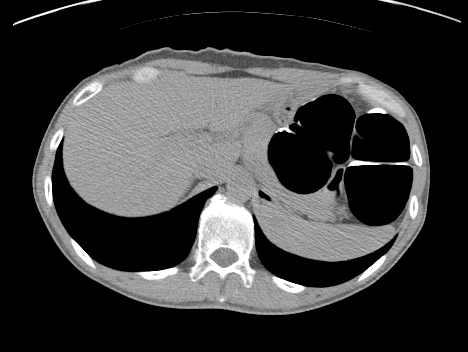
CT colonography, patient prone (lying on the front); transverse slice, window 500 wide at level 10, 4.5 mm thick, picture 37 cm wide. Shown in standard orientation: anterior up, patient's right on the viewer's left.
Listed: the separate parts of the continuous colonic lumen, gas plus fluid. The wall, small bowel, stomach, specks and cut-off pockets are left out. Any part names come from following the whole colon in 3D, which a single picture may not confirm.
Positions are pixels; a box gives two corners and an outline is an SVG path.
Level: about 16 cm above the iliac crests. Colon lumen: 3 pieces.
| Part | Side | Place | Width | Content |
| --- | --- | --- | --- | --- |
| transverse colon | on the patient's left | outline M332 95L346 101L354 115L348 155L337 161L336 151L321 148L331 165L324 183L313 191L294 190L282 182L270 160L271 140L284 131L298 136L290 127L304 128L301 119L295 118L297 112L319 98Z | 3.9 cm | gas, with bright residue at its wall |
| splenic flexure | on the patient's left | x1=345 y1=161 x2=411 y2=223 | 4.5 cm | a little fluid, contrast-tagged, about 870 HU, up to 5 mm deep, fluid at x1=350 y1=161 x2=368 y2=166 |
| descending colon near the splenic flexure | on the patient's left | x1=354 y1=109 x2=408 y2=160 | 3.1 cm | 5% of it is fluid, contrast-tagged, about 970 HU, up to 5 mm deep, fluid at x1=368 y1=109 x2=384 y2=114 |
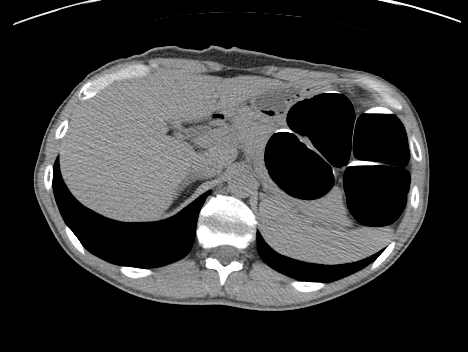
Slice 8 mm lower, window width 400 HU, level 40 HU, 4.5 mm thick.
4 separate pieces of colon lumen.
| Part | Side | Place | Width | Content |
| --- | --- | --- | --- | --- |
| transverse colon | on the patient's left | x1=265 y1=133 x2=332 y2=198 | 3.6 cm | gas, with bright residue at its wall |
| transverse colon | on the patient's left | outline M333 91L342 95L353 111L349 152L341 165L333 164L307 133L293 129L288 122L289 113L295 105Z | 3.9 cm | filled with gas |
| splenic flexure | on the patient's left | x1=344 y1=161 x2=408 y2=224 | 4.4 cm | fluid fills about 5%, tagged bright, near 890 HU, up to 5 mm deep, fluid at x1=350 y1=161 x2=373 y2=166 |
| descending colon near the splenic flexure | on the patient's left | x1=354 y1=108 x2=408 y2=165 | 3.8 cm | about 5% fluid, tagged (1320 HU), up to 5 mm deep, fluid at x1=366 y1=108 x2=391 y2=114 |
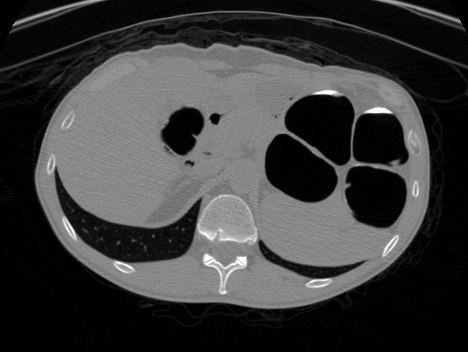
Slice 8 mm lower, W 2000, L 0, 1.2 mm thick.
Colon lumen: 5 pieces.
| Part | Side | Place | Width | Content |
| --- | --- | --- | --- | --- |
| right colic (hepatic) flexure | on the patient's right | x1=162 y1=108 x2=202 y2=154 | 2.2 cm | filled with gas |
| transverse colon | on the patient's left | x1=265 y1=134 x2=336 y2=201 | 3.8 cm | gas only |
| transverse colon | on the patient's left | x1=285 y1=90 x2=353 y2=164 | 4.3 cm | about 5% fluid, tagged bright, near 920 HU, up to 6 mm deep, fluid at x1=316 y1=90 x2=341 y2=97 |
| transverse colon near the splenic flexure | on the patient's left | x1=346 y1=167 x2=405 y2=226 | 4.2 cm | filled with gas |
| descending colon near the splenic flexure | on the patient's left | x1=353 y1=107 x2=407 y2=163 | 3.8 cm | about 5% fluid, contrast-tagged, about 1580 HU, up to 6 mm deep, fluid at x1=366 y1=107 x2=390 y2=114 |